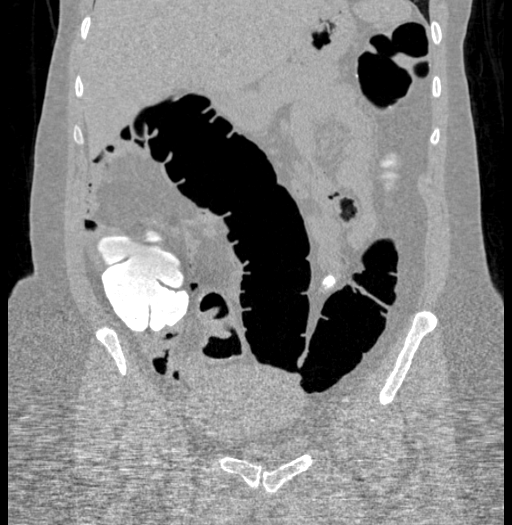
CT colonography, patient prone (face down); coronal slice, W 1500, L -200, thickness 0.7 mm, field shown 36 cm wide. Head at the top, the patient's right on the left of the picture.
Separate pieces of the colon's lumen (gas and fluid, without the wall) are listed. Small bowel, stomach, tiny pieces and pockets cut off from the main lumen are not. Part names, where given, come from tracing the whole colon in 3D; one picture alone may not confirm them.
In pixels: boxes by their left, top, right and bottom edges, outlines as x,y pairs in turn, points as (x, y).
8 separate pieces of colon lumen.
| Part | Side | Place | Width | Content |
| --- | --- | --- | --- | --- |
| cecum | on the patient's right | (l=97, t=235, r=187, b=330) | 3.9 cm | filled with fluid, contrast-tagged, about 690 HU |
| transverse colon near the right colic (hepatic) flexure | across the midline | outline (187,95,209,101,200,112,213,110,209,123,221,117,231,125,227,139,236,133,262,151,275,182,296,205,309,265,309,283,299,293,306,295,308,311,296,367,303,366,319,319,329,319,321,312,338,290,349,286,356,294,357,289,386,310,379,311,384,326,375,342,324,390,306,391,298,371,261,362,252,352,243,320,252,307,240,301,250,261,240,260,234,250,239,240,227,236,224,218,232,212,218,214,183,194,178,184,186,179,173,181,166,170,172,151,163,161,151,154,149,140,159,130,149,133,145,121,141,133,135,128,146,108) | 5.1 cm | no fluid |
| sigmoid colon | on the patient's right | outline (212,293,219,295,226,306,227,312,221,317,216,317,221,310,220,305,213,305,210,308,204,310,201,310,200,308,203,298) | 0.8 cm | gas only |
| sigmoid colon | near the midline | outline (231,330,234,331,238,339,240,346,239,353,232,353,228,357,218,358,212,357,211,355,206,354,203,351,204,348,210,342,210,337,227,339,233,334) | 1.4 cm | gas only |
| junction of the sigmoid and descending colon | on the patient's left | (l=323, t=276, r=335, b=286) | 0.7 cm | filled with fluid, tagged (900 HU) |
| transverse colon | on the patient's left | outline (381,240,390,241,397,256,395,271,387,272,389,276,396,278,392,288,394,299,390,304,370,293,354,279,355,273,361,274,366,269,363,262,364,254,372,245) | 2.2 cm | no fluid |
| splenic flexure | on the patient's left | outline (407,23,423,27,426,53,413,56,396,51,388,57,404,69,410,82,404,95,385,106,377,105,362,90,358,73,359,57,365,52,378,54,370,42,373,36,383,35,391,41,396,28) | 3.0 cm | filled with gas |
| splenic flexure | on the patient's left | (l=416, t=63, r=427, b=75) | 0.8 cm | filled with gas |